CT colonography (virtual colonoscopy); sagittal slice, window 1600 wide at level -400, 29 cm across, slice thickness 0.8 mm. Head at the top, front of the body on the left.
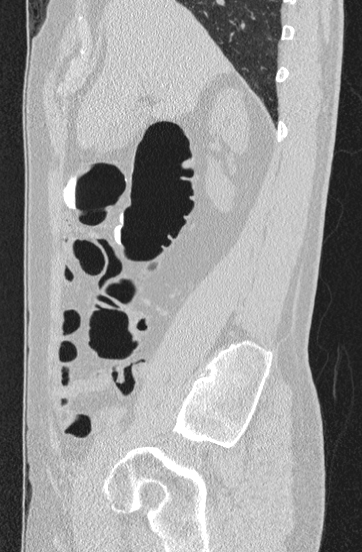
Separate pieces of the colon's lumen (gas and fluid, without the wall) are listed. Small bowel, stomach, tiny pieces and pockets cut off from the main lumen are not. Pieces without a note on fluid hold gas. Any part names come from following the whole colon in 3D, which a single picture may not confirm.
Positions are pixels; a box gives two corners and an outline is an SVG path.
Patient prone (lying on the front): fluid settles along the anterior wall.
The plane lies 6 cm right of the midline. Colon lumen: 5 pieces.
Transverse colon at x1=64 y1=164 x2=124 y2=224: 3.2 cm wide, 15% of it is fluid, contrast-tagged, about 780 HU, up to 13 mm deep, fluid at x1=64 y1=173 x2=79 y2=209. Cecum at x1=89 y1=305 x2=136 y2=358: 3.0 cm wide. Cecum near the ascending colon at x1=98 y1=296 x2=117 y2=306: 0.4 cm wide. Upper cecum or lowest ascending colon at outline M124 279L128 280L134 289L132 296L126 302H122L107 292V288L110 285L114 283L119 284Z: 1.5 cm wide. Transverse colon running into the right colic (hepatic) flexure at x1=115 y1=122 x2=193 y2=260: 4.6 cm wide, under 5% fluid, contrast-tagged, about 790 HU, up to 7 mm deep, fluid at x1=115 y1=214 x2=123 y2=242.